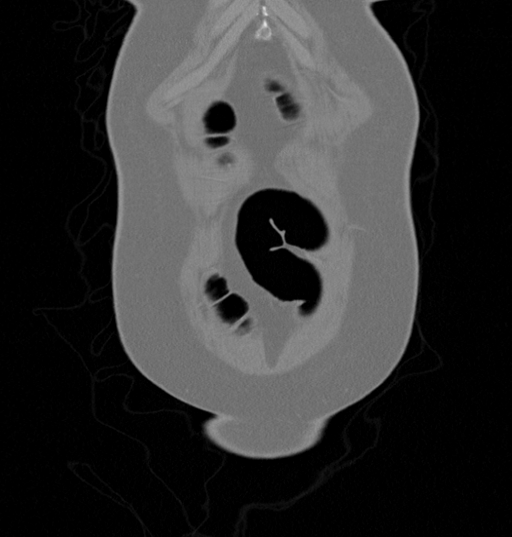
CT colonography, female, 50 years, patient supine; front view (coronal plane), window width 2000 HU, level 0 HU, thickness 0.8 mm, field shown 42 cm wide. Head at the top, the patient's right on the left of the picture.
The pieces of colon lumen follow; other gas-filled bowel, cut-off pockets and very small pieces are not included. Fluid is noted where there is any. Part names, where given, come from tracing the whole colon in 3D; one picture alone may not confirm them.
Positions are pixels; a box gives two corners and an outline is an SVG path.
5 separate pieces of colon lumen.
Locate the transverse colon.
On the patient's right, x1=205 y1=103 x2=234 y2=132, 2.2 cm wide; on the patient's right, x1=209 y1=137 x2=226 y2=144, 0.6 cm wide.
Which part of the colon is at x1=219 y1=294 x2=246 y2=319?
Cecum, 1.8 cm wide.
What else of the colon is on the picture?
Cecum, on the patient's right, x1=208 y1=279 x2=227 y2=298, 1.0 cm wide.
Sigmoid colon, near the midline, outline M267 189L294 193L307 201L325 226L324 240L319 246L301 248L286 242V230L279 229L272 217L268 218L282 242L268 249H286L316 272L319 293L308 312L301 307L305 299L279 298L256 282L237 246L241 208L248 198Z, 3.6 cm wide.